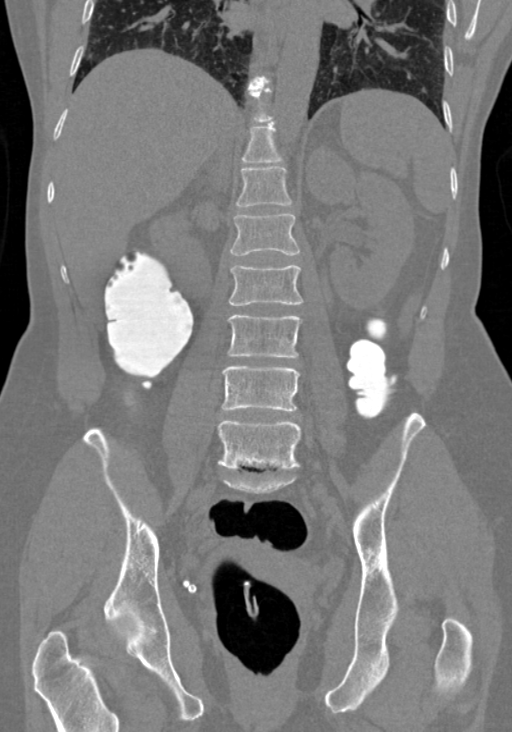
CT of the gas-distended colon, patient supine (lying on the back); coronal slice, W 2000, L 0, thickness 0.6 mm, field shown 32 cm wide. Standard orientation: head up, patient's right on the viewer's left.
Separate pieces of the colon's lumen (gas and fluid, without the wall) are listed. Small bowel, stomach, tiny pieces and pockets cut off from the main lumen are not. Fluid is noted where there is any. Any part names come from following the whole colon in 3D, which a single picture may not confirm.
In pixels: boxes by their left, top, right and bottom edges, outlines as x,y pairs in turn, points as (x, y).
5 separate pieces of colon lumen.
| Part | Side | Place | Width | Content |
| --- | --- | --- | --- | --- |
| ascending colon | on the patient's right | (l=105, t=252, r=192, b=377) | 4.6 cm | fluid-filled, almost no gas, tagged bright, near 860 HU |
| sigmoid colon | near the midline | (l=210, t=500, r=306, b=549) | 2.5 cm | gas |
| rectum | near the midline | outline (230,564,278,590,291,601,297,614,299,625,294,643,266,673,247,667,225,647,218,632,214,581,219,569) (less an island that is not lumen, at outline (244,579,250,579,252,581,250,595,256,595,257,602,259,605,260,612,256,622,251,620,244,608,245,605,241,585)) | 3.1 cm | gas, with bright residue at its wall |
| descending colon | on the patient's left | (l=347, t=339, r=395, b=417) | 2.2 cm | fluid-filled, almost no gas, tagged bright, near 1050 HU |
| descending colon | on the patient's left | (l=367, t=319, r=386, b=338) | 1.1 cm | fluid-filled, almost no gas, tagged bright, near 920 HU |